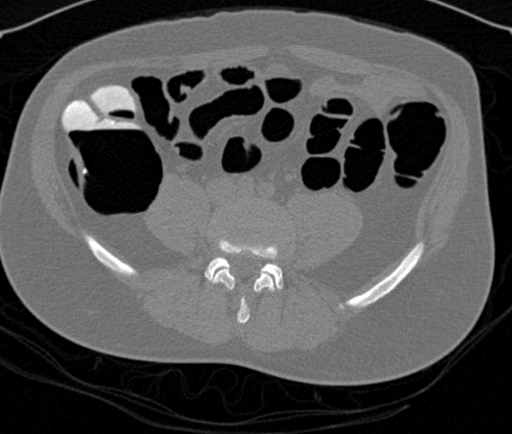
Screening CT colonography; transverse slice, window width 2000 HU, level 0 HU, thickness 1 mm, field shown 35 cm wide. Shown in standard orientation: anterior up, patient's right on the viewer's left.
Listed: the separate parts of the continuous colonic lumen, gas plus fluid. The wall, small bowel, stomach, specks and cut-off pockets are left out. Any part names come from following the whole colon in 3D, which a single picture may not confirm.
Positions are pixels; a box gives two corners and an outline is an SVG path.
Patient prone (face down): fluid settles along the front wall.
Level: at the top of the iliac crests. The open lumen of the colon shows in 4 places.
1. Cecum, on the patient's right: outline M91 95L92 110L100 118L137 126L159 157L160 181L143 210L103 213L85 198V176L89 171L80 146L69 135L68 104L86 101Z; 4.9 cm wide; about 20% fluid, tagged bright, near 680 HU, fluid at x1=68 y1=95 x2=138 y2=133.
2. Cecum, on the patient's right: x1=69 y1=161 x2=77 y2=185; 0.5 cm wide; gas only.
3. Descending colon near the sigmoid colon, on the patient's left: x1=387 y1=102 x2=444 y2=176; 3.5 cm wide; gas only.
4. Descending colon, on the patient's left: x1=396 y1=176 x2=414 y2=186; 0.7 cm wide; filled with gas.